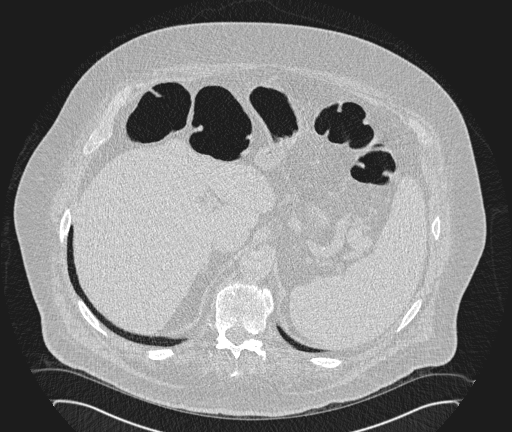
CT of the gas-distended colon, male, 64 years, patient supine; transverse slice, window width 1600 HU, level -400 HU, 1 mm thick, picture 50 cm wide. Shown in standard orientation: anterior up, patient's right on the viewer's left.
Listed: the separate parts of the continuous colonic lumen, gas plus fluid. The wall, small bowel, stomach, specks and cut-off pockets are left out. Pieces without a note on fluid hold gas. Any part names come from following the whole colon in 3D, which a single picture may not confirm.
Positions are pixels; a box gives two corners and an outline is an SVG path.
Height: about 18 cm above the iliac crests. 4 separate pieces of colon lumen.
1. Loop of colon, on the patient's right: x1=127 y1=83 x2=190 y2=142; 4.0 cm wide.
2. Loop of colon, near the midline: x1=190 y1=86 x2=251 y2=160; 4.3 cm wide.
3. Loop of colon, on the patient's left: x1=315 y1=103 x2=373 y2=147; 2.7 cm wide.
4. Loop of colon, on the patient's left: x1=351 y1=151 x2=394 y2=183; 2.1 cm wide.
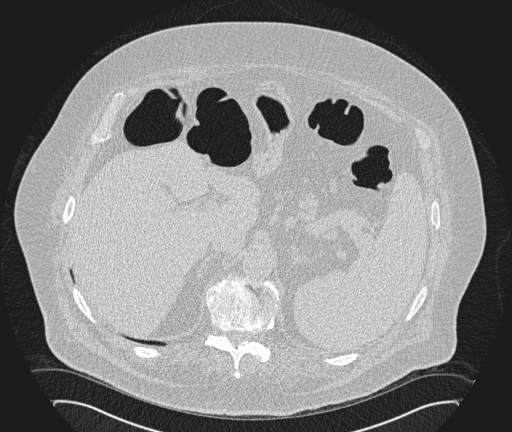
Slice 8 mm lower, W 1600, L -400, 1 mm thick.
The open lumen of the colon shows in 4 places.
1. Loop of colon, on the patient's right: x1=124 y1=89 x2=181 y2=145; 4.2 cm wide.
2. Loop of colon, near the midline: x1=187 y1=88 x2=250 y2=166; 4.9 cm wide.
3. Loop of colon, on the patient's left: x1=308 y1=99 x2=363 y2=144; 2.9 cm wide.
4. Loop of colon, on the patient's left: x1=352 y1=146 x2=391 y2=188; 2.7 cm wide.
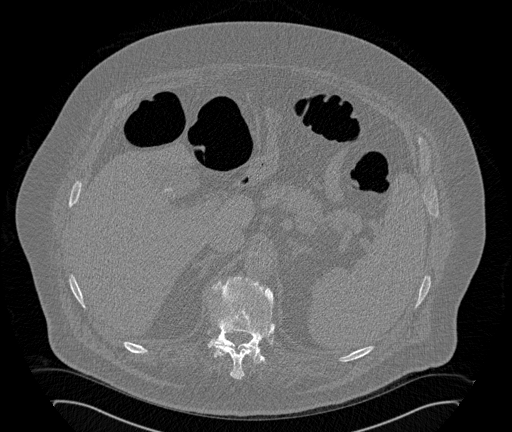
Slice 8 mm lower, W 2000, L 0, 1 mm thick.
Colon lumen: 5 pieces.
1. Loop of colon, on the patient's right: x1=124 y1=92 x2=184 y2=146; 4.3 cm wide.
2. Loop of colon, near the midline: x1=188 y1=97 x2=252 y2=170; 4.7 cm wide.
3. Loop of colon, on the patient's left: x1=296 y1=99 x2=307 y2=114; 0.8 cm wide.
4. Loop of colon, on the patient's left: x1=303 y1=95 x2=359 y2=141; 3.3 cm wide.
5. Loop of colon, on the patient's left: x1=351 y1=152 x2=388 y2=192; 3.0 cm wide.